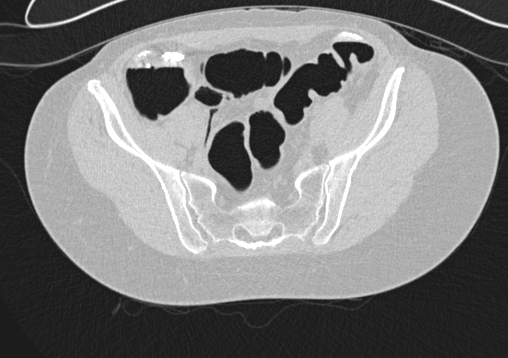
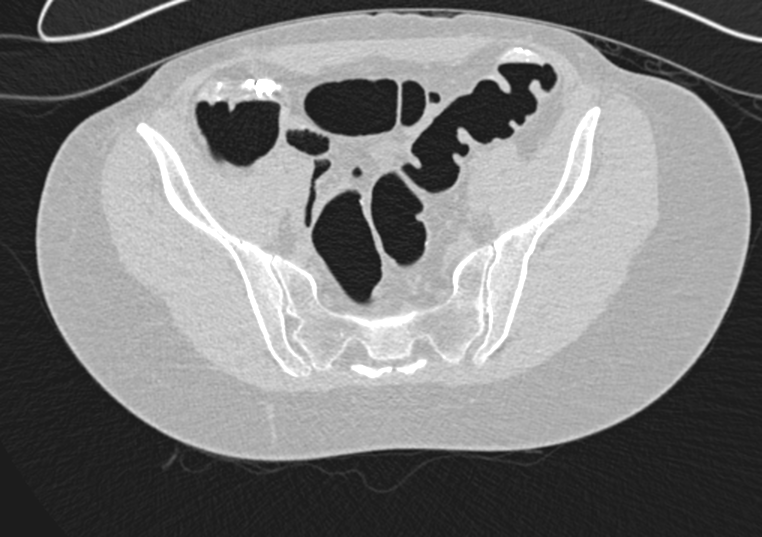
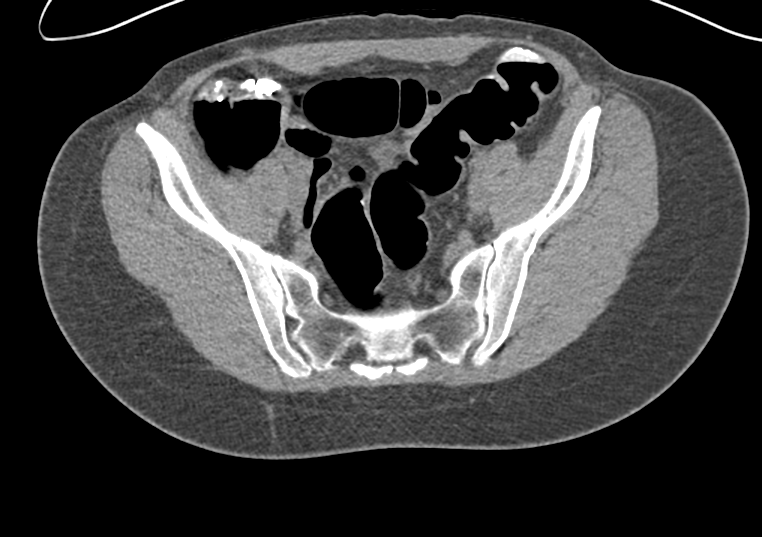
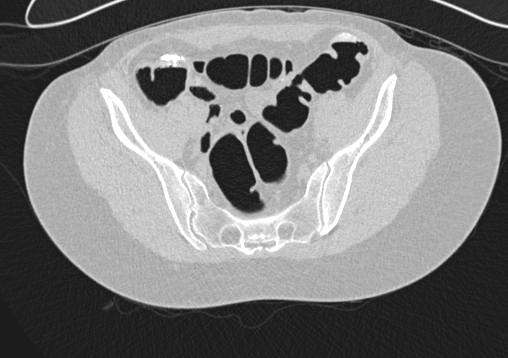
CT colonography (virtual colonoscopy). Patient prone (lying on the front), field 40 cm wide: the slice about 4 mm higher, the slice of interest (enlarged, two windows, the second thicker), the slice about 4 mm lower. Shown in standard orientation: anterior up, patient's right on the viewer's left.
Level: about 7 cm below the top of the iliac crests.
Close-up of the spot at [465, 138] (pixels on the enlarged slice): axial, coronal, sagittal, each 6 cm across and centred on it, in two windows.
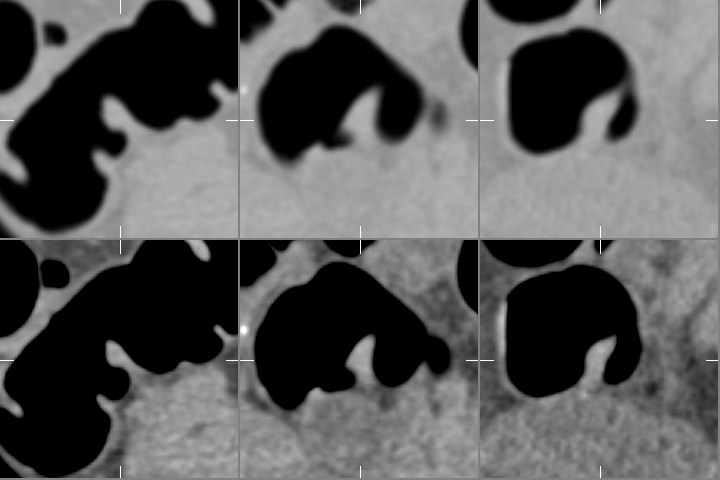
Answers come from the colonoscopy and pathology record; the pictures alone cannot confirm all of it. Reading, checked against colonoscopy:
Likely a fold or residue; no polyp is recorded here or elsewhere in this colon.